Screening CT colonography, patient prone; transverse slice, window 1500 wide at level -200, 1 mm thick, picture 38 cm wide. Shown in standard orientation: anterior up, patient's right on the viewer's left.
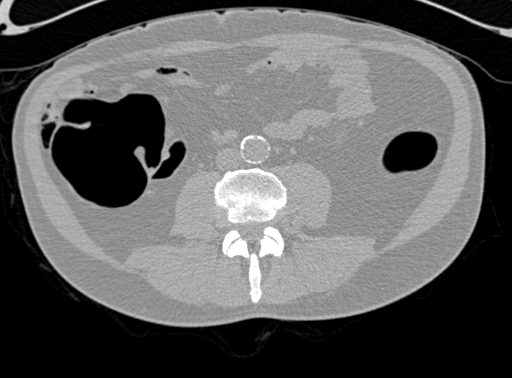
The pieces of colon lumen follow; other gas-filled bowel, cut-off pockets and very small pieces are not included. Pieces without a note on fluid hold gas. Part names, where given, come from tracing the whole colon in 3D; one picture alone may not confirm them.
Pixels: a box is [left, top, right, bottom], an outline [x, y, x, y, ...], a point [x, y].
The slice lies about 2 cm above the iliac crests. 2 separate pieces of colon lumen.
Colon, on the patient's right, at [52, 94, 164, 206]: 5.2 cm wide. Colon, on the patient's left, at [383, 132, 436, 171]: 2.8 cm wide.